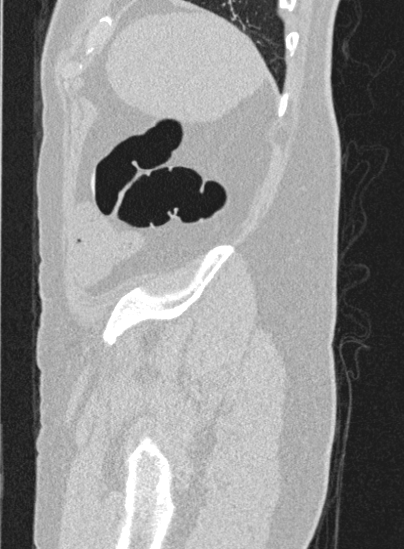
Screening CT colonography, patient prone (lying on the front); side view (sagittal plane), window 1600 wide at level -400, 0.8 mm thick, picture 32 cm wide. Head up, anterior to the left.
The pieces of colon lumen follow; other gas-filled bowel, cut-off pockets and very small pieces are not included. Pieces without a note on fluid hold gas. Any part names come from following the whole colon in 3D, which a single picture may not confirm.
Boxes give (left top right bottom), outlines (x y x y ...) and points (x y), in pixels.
The plane lies 12 cm left of the midline. Colon lumen: 2 pieces.
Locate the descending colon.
Outline (165 120 175 121 180 126 181 136 176 148 164 162 150 168 139 166 133 159 130 163 136 170 134 174 117 192 110 212 104 213 91 193 91 177 97 171 98 164 121 142 143 135), 2.6 cm wide, a little fluid, tagged (210 HU), up to 4 mm deep, fluid at (91 175 95 197); (118 167 225 226), 3.4 cm wide.